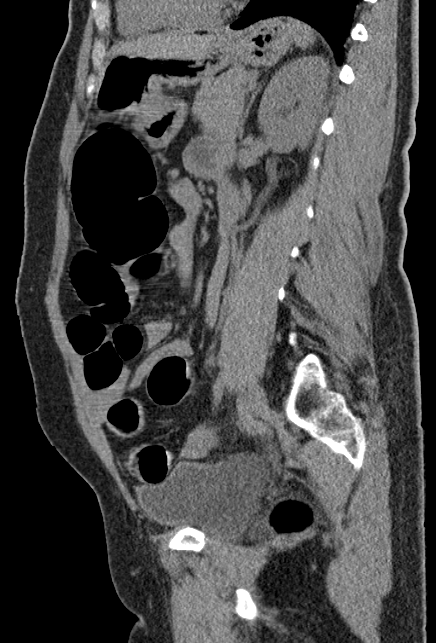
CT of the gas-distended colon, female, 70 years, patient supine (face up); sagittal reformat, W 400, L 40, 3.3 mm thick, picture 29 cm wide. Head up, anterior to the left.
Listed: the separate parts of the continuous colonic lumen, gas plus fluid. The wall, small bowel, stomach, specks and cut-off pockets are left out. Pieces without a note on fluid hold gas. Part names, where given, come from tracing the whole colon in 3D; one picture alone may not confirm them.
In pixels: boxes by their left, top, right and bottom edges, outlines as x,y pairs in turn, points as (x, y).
The plane lies 4 cm left of the midline. Colon lumen: 6 pieces.
| Part | Place | Width |
| --- | --- | --- |
| transverse colon | (l=73, t=132, r=166, b=260) | 4.8 cm |
| sigmoid colon | (l=109, t=401, r=136, b=427) | 1.4 cm |
| transverse colon | (l=134, t=257, r=154, b=273) | 1.0 cm |
| sigmoid colon | (l=141, t=447, r=165, b=480) | 1.6 cm |
| sigmoid colon | (l=149, t=358, r=186, b=403) | 2.3 cm |
| rectum | (l=275, t=505, r=306, b=527) | 1.4 cm |